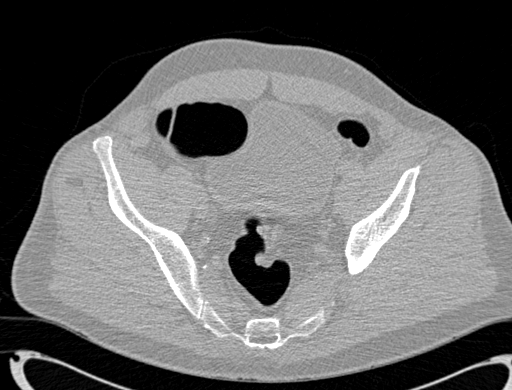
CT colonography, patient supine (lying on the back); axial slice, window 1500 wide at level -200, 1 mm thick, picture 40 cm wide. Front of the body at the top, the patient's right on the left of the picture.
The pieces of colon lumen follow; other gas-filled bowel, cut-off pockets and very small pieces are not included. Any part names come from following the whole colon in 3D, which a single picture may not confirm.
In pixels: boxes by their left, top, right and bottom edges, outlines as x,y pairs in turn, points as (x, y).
Height: about 11 cm below the top of the iliac crests. The open lumen of the colon shows in 4 places.
Cecum, on the patient's right, at (l=157, t=110, r=171, b=135): 0.9 cm wide, filled with gas. Cecum, on the patient's right, at (l=171, t=103, r=246, b=156): 4.0 cm wide, no fluid. Rectosigmoid region, near the midline, at outline (251,220,256,220,254,230,262,239,262,249,253,256,255,265,267,269,278,261,288,267,287,285,282,294,270,304,264,304,255,297,236,278,229,263,230,254,236,248,238,239,249,233,246,224,250,224): 2.6 cm wide, filled with gas. Sigmoid colon, on the patient's left, at outline (345,121,354,121,363,126,368,134,368,139,364,145,358,145,353,141,352,137,346,137,340,132,338,126,341,122): 1.2 cm wide, filled with gas.